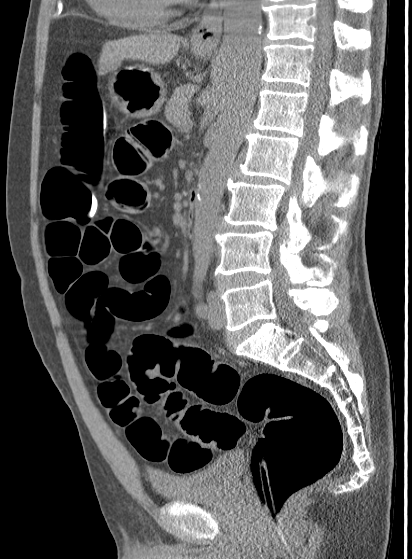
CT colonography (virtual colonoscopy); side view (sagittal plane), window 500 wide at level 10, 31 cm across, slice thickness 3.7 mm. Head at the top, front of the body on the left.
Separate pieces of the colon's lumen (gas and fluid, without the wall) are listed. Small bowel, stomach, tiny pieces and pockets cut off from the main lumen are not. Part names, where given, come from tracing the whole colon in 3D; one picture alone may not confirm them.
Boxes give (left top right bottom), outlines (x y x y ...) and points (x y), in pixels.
Position: supine (lying on the back), as the fluid layers on the back side.
The plane lies in the midline. The open lumen of the colon shows in 7 places.
Transverse colon at (41 168 96 218): 3.0 cm wide, about 5% fluid, tagged bright, near 800 HU, up to 10 mm deep, fluid at (84 196 96 215). Transverse colon at (62 55 104 172): 2.4 cm wide, almost all gas. Sigmoid colon at outline (146 335 163 338 168 341 172 349 178 351 171 375 162 373 161 363 158 360 153 366 143 369 141 373 146 380 157 378 163 380 167 385 165 390 153 395 158 398 152 402 148 401 147 393 139 390 138 382 132 379 129 364 129 359 135 353 133 349 136 338): 2.1 cm wide, gas-filled, no fluid. Sigmoid colon at (166 393 185 414): 1.0 cm wide, no fluid. Sigmoid colon at outline (186 349 200 350 208 355 209 361 212 362 206 376 208 378 214 375 222 365 236 373 237 387 230 400 221 404 214 403 203 398 192 388 181 384 178 375 183 361 182 354): 2.2 cm wide, gas-filled, no fluid. Sigmoid colon at outline (195 406 198 407 199 413 203 410 208 410 216 415 225 414 236 418 243 430 235 439 235 444 232 447 225 448 220 446 216 436 209 441 204 441 199 432 195 434 183 428 182 421 187 411): 1.9 cm wide, filled with gas. Rectum near the sigmoid colon at outline (261 375 285 379 317 394 328 404 341 433 337 461 322 475 292 491 279 507 264 452 257 457 259 488 254 480 252 458 260 439 267 437 267 425 289 421 294 415 271 416 272 404 264 408 258 420 240 412 239 397 246 383): 4.8 cm wide, gas-filled; some tagged residue lies along the wall.